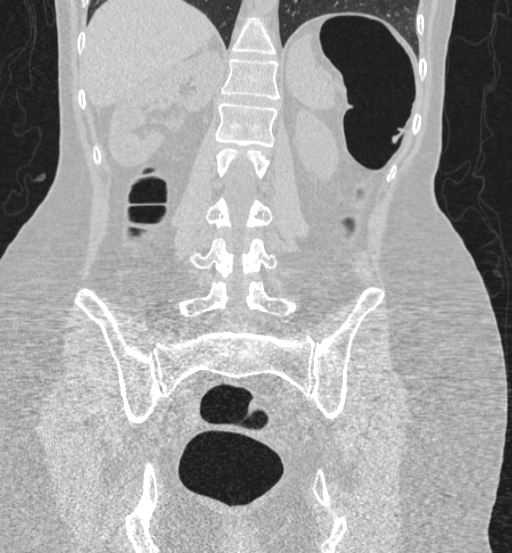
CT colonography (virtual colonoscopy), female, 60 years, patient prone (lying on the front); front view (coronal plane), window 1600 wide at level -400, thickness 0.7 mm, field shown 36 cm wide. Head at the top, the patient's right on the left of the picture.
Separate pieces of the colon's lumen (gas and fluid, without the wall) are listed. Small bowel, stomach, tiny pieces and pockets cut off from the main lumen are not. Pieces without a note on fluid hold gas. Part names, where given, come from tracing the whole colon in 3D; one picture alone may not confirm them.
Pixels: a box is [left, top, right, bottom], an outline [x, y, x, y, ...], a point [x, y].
5 separate pieces of colon lumen.
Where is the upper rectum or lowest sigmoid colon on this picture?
Near the midline, outline [222, 385, 248, 391, 251, 397, 243, 419, 252, 418, 255, 412, 262, 412, 266, 416, 266, 421, 261, 427, 247, 427, 241, 423, 242, 419, 235, 422, 210, 422, 202, 417, 200, 412, 202, 398, 209, 390], 2.6 cm wide.
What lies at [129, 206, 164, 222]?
Ascending colon, 1.2 cm wide.
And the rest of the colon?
Ascending colon, on the patient's right, [130, 179, 165, 203], 1.6 cm wide.
Rectum, near the midline, [179, 431, 282, 504], 4.8 cm wide.
Descending colon near the splenic flexure, on the patient's left, outline [338, 16, 364, 17, 382, 24, 406, 53, 412, 69, 414, 97, 410, 112, 390, 138, 393, 145, 401, 138, 399, 145, 377, 169, 357, 161, 347, 146, 344, 116, 354, 106, 348, 101, 342, 73, 325, 54, 320, 39, 326, 20], 4.8 cm wide.